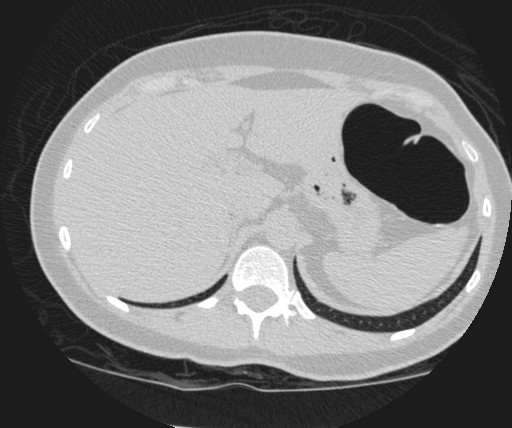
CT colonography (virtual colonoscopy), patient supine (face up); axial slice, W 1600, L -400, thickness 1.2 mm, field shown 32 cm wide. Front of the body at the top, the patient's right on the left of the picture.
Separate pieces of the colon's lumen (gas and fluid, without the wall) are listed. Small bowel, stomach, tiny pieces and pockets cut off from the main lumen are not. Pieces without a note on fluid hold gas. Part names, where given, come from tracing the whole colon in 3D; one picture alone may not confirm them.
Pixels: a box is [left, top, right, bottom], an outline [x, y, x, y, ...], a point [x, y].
Level: about 14 cm above the top of the iliac crests. The open lumen of the colon shows in one place.
Splenic flexure running into the transverse colon, on the patient's left, at outline [366, 104, 418, 124, 419, 131, 406, 137, 403, 146, 411, 142, 415, 145, 423, 136, 432, 137, 462, 165, 468, 203, 457, 219, 428, 222, 412, 217, 350, 173, 345, 162, 343, 126, 353, 110]: 4.7 cm wide.